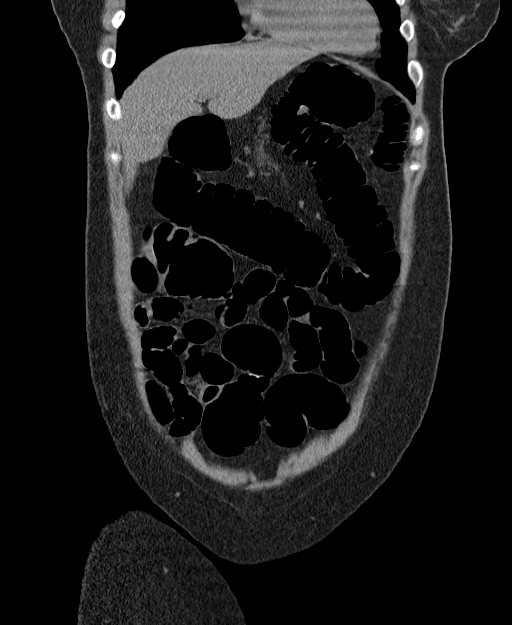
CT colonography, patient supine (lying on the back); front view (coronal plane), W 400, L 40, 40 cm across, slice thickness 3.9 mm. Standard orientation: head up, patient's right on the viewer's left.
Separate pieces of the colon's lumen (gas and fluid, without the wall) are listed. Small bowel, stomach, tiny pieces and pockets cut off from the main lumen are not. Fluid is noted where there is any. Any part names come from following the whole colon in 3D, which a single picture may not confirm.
Positions are pixels; a box gives two corners and an outline is an SVG path.
13 separate pieces of colon lumen.
1. Upper cecum or lowest ascending colon, on the patient's right: x1=133 y1=260 x2=155 y2=287; 1.5 cm wide.
2. Cecum, on the patient's right: outline M161 225H169L163 238L167 243L182 231L187 233L180 245L183 248L205 241L228 257L231 281L227 290L215 296L202 292L193 296L189 292H170L166 283L172 261L169 259L161 271L154 246L156 231Z; 3.8 cm wide.
3. Transverse colon near the hepatic flexure, across the midline: outline M163 164L190 169L179 172L200 183L196 195L210 184L213 197L223 184L232 188L233 201L237 192H248L253 207L264 201L269 215L278 209L292 216L287 227L302 225L299 237L312 234L321 242L318 250L328 252L316 281L295 282L285 276L288 267L277 272L270 263L195 230L192 221H174L156 204Z; 3.7 cm wide.
4. Hepatic flexure, on the patient's right: x1=170 y1=115 x2=227 y2=168; 3.0 cm wide.
5. Sigmoid colon, near the midline: x1=203 y1=375 x2=265 y2=452; 3.6 cm wide.
6. Sigmoid colon, near the midline: x1=223 y1=325 x2=280 y2=373; 3.1 cm wide.
7. Sigmoid colon, on the patient's left: x1=266 y1=375 x2=344 y2=443; 3.2 cm wide.
8. Left colic (splenic) flexure running into the transverse colon, on the patient's left: outline M316 64L325 65L330 72L336 68L344 69L366 83L373 99L371 112L364 118L363 96L358 104L356 121L353 125L343 126L335 119L330 122L319 117L305 101L297 100L293 116L309 117L312 121L286 141L277 139L273 120L281 117L273 113V108L282 109L284 105L280 102L286 95L296 99L289 88Z; 3.8 cm wide.
9. Transverse colon, on the patient's left: x1=289 y1=123 x2=317 y2=148; 0.6 cm wide.
10. Transverse colon, on the patient's left: outline M322 127L330 132L320 145L339 134L331 151L345 145L350 162L360 166L364 181L358 187L371 188L376 199L367 208L379 206L385 214L373 227L388 223L391 228L392 245L383 253L397 257L387 290L358 308L331 299L329 272L336 265L341 283L345 269L368 282L373 275L358 264L367 256L350 255L352 245L345 239L354 234L339 235L336 227L343 220L327 217L324 204L334 197L319 194L318 160L295 155Z; 2.9 cm wide.
11. Descending colon near the left colic (splenic) flexure, on the patient's left: x1=378 y1=145 x2=403 y2=162; 1.2 cm wide.
12. Descending colon near the left colic (splenic) flexure, on the patient's left: x1=383 y1=132 x2=402 y2=140; 0.6 cm wide.
13. Descending colon running into the left colic (splenic) flexure, on the patient's left: x1=387 y1=105 x2=407 y2=122; 1.1 cm wide.